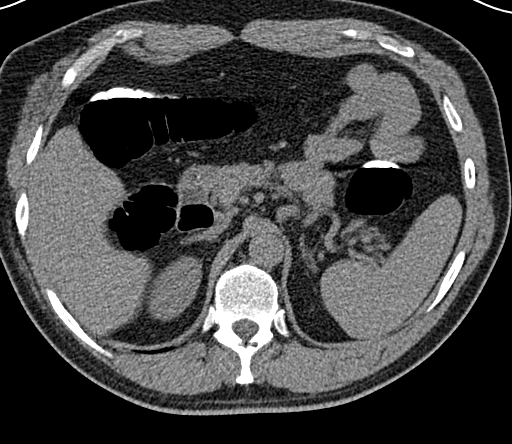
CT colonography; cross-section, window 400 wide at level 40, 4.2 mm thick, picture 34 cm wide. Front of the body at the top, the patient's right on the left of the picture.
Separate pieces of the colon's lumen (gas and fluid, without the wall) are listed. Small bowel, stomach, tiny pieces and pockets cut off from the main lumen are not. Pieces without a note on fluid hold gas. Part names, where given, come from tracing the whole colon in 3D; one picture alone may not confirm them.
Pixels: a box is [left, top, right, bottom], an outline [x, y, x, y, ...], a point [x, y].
Patient prone (lying on the front): fluid settles along the anterior wall.
Height: about 18 cm above the top of the iliac crests. Colon lumen: 5 pieces.
Transverse colon, on the patient's right, at [81, 89, 167, 165]: 3.6 cm wide, about 10% fluid, contrast-tagged, about 560 HU, up to 9 mm deep, fluid at [93, 89, 157, 102]. Right colic (hepatic) flexure, on the patient's right, at outline [151, 186, 162, 187, 174, 197, 172, 204, 162, 205, 163, 208, 174, 212, 173, 221, 167, 229, 154, 231, 157, 237, 153, 244, 144, 248, 127, 245, 121, 230, 115, 227, 115, 214, 119, 209, 128, 219, 131, 213, 125, 203, 134, 204, 136, 202, 134, 198]: 2.2 cm wide. Transverse colon, on the patient's right, at [164, 99, 230, 138]: 2.5 cm wide. Transverse colon, near the midline, at [231, 104, 253, 128]: 1.3 cm wide. Descending colon, on the patient's left, at [347, 161, 403, 212]: 3.3 cm wide, fluid fills about 10%, contrast-tagged, about 840 HU, up to 6 mm deep, fluid at [363, 161, 397, 169].